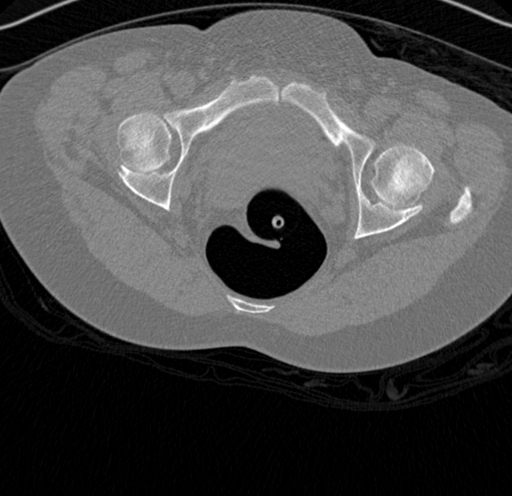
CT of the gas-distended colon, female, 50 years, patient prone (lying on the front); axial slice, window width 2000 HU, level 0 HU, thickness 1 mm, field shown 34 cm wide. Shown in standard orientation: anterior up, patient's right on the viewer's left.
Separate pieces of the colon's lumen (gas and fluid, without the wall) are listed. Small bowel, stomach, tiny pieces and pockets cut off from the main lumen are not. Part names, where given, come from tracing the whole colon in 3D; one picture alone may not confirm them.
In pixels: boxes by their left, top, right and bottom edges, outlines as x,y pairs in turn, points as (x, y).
Level: about 13 cm below the iliac crests. Colon lumen: one piece.
1. Rectum near the sigmoid colon, near the midline: outline (267,190,282,192,295,201,321,233,326,249,317,269,300,285,284,294,263,298,229,287,213,270,206,249,212,233,222,226,233,228,251,243,279,249,281,243,276,238,256,234,248,221,248,205); 3.5 cm wide; filled with gas.